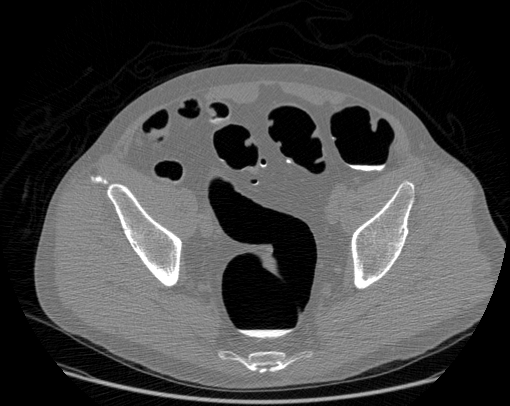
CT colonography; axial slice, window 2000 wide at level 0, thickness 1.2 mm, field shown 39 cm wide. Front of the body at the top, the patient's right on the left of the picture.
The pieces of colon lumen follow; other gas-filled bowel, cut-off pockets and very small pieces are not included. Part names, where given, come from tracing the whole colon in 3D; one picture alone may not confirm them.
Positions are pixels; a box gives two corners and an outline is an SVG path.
The fluid lies against the posterior wall of the bowel, so the patient is supine (face up).
The slice lies about 12 cm below the iliac crests. Colon lumen: 4 pieces.
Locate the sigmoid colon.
Stretch from the rectum to the sigmoid colon, across the midline, outline M217 179L229 183L235 192L263 208L297 218L313 236L316 258L309 295L302 310L296 307V322L289 332L273 337L250 336L239 332L229 316L222 281L235 257L252 254L262 268L281 280L283 277L270 242H243L225 232L209 198V187Z, 5.0 cm wide, fluid fills about 5%, contrast-tagged, about 960 HU, up to 8 mm deep, fluid at x1=238 y1=328 x2=292 y2=337; near the midline, x1=214 y1=125 x2=257 y2=168, 2.3 cm wide, filled with gas; on the patient's left, outline M286 106L305 112L314 124L310 138L318 139L321 156L313 163L323 162L324 167L320 172H313L295 162L292 157L285 155L281 151L282 142L275 141L270 135L269 127L274 124V120L269 118L270 113Z, 2.9 cm wide, filled with gas; on the patient's left, x1=331 y1=106 x2=393 y2=170, 3.1 cm wide, 5% of it is fluid, tagged (1320 HU), up to 6 mm deep, fluid at x1=348 y1=163 x2=384 y2=170.